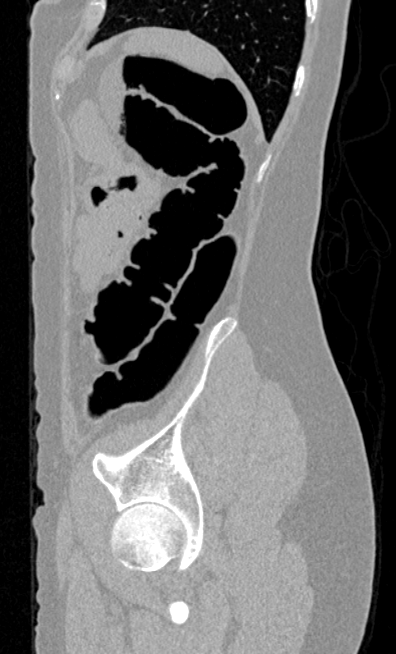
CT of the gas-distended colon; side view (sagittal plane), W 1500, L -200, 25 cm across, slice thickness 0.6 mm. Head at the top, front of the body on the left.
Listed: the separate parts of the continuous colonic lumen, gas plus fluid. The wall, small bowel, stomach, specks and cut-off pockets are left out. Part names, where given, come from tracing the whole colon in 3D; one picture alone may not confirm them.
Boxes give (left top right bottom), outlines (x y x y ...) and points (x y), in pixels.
The fluid lies against the front wall of the bowel, so the patient is prone (face down).
The plane lies 10 cm left of the midline. 2 separate pieces of colon lumen.
| Part | Place | Width | Content |
| --- | --- | --- | --- |
| left colic (splenic) flexure running into the transverse colon | outline (115 56 161 59 211 81 227 79 246 114 240 126 214 133 141 82 130 88 132 97 166 109 206 134 209 143 234 142 243 173 232 189 236 196 229 213 216 214 222 220 219 231 191 248 175 287 162 283 168 300 149 297 163 308 160 318 138 345 108 364 85 328 86 320 96 320 99 293 113 282 131 286 124 270 141 268 131 259 133 248 158 233 149 220 168 193 194 193 189 180 218 168 211 162 172 176 122 141 98 96) | 3.5 cm | 5% of it is fluid, untagged (10 HU), up to 22 mm deep, fluid at (98 56 132 142) |
| descending colon near the sigmoid colon | outline (221 237 232 239 235 248 229 273 202 322 193 324 197 334 171 377 147 400 126 401 99 415 92 414 89 402 95 381 105 372 113 372 121 380 120 366 137 359 164 321 177 319 171 306 194 269 198 251) | 2.5 cm | gas only |